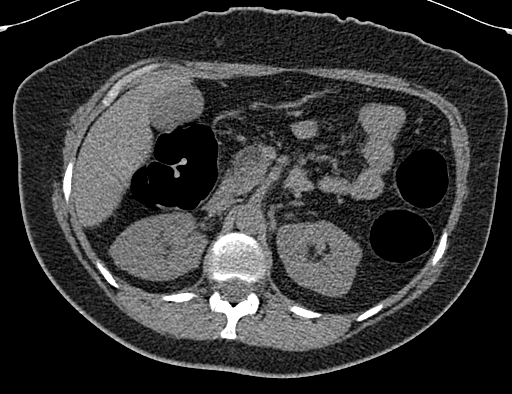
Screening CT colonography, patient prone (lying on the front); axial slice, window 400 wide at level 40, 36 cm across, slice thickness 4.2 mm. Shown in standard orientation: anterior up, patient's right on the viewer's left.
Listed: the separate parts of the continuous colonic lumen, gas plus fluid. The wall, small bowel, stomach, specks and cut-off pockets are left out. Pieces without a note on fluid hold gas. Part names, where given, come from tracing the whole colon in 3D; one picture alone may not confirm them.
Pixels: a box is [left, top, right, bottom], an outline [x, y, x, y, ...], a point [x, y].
The slice lies about 13 cm above the top of the iliac crests. Colon lumen: 3 pieces.
1. Transverse colon running into the hepatic flexure, on the patient's right: outline [199, 125, 210, 130, 216, 144, 215, 176, 207, 193, 190, 208, 181, 207, 177, 202, 149, 202, 138, 196, 134, 180, 143, 171, 145, 184, 149, 186, 148, 167, 152, 163, 169, 168, 175, 180, 182, 174, 178, 167, 189, 163, 186, 156, 172, 163, 157, 158, 155, 150, 159, 138]; 2.3 cm wide.
2. Descending colon, on the patient's left: [371, 212, 431, 260]; 3.3 cm wide.
3. Transverse colon, on the patient's left: [400, 152, 446, 206]; 3.2 cm wide.